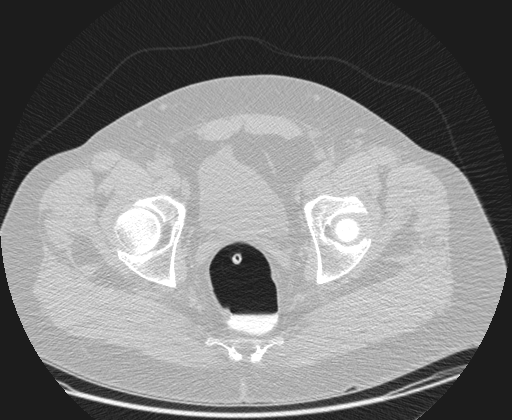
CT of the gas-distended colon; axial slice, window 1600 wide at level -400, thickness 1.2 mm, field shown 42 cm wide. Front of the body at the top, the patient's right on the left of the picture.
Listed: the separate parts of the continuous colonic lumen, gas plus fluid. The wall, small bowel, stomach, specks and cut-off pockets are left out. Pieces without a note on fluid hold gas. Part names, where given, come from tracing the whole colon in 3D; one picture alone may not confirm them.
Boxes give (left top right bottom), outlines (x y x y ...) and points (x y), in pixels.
The fluid lies against the posterior wall of the bowel, so the patient is supine (lying on the back).
Height: about 14 cm below the iliac crests. The open lumen of the colon shows in one place.
1. Rectum, near the midline: (210 244 277 335); 4.8 cm wide; fluid fills about 20%, tagged (400 HU), up to 21 mm deep, fluid at (229 311 277 335).
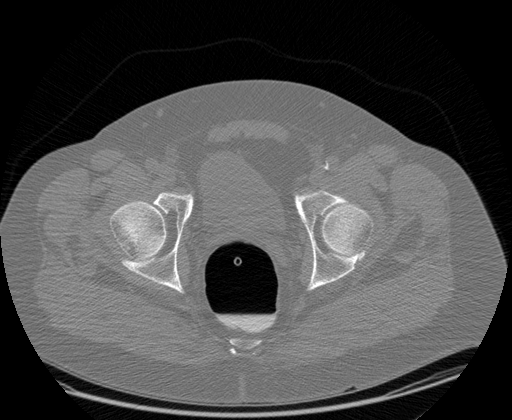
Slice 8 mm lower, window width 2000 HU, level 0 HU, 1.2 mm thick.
One piece of colon lumen.
1. Rectum, near the midline: (206 243 277 332); 5.7 cm wide; 20% of it is fluid, tagged (400 HU), up to 17 mm deep, fluid at (214 312 275 332).
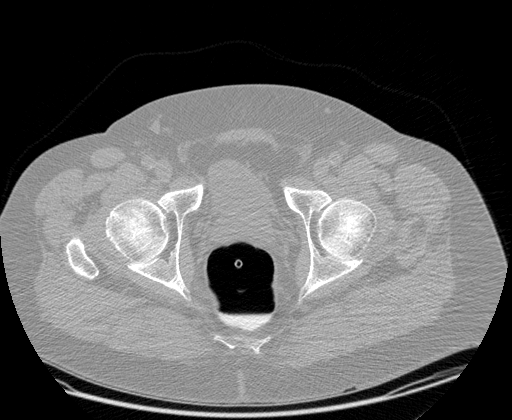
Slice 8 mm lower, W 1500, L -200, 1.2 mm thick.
Colon lumen: one piece.
1. Rectum, near the midline: (207 243 273 330); 5.0 cm wide; 15% of it is fluid, tagged (380 HU), up to 16 mm deep, fluid at (218 311 271 330).